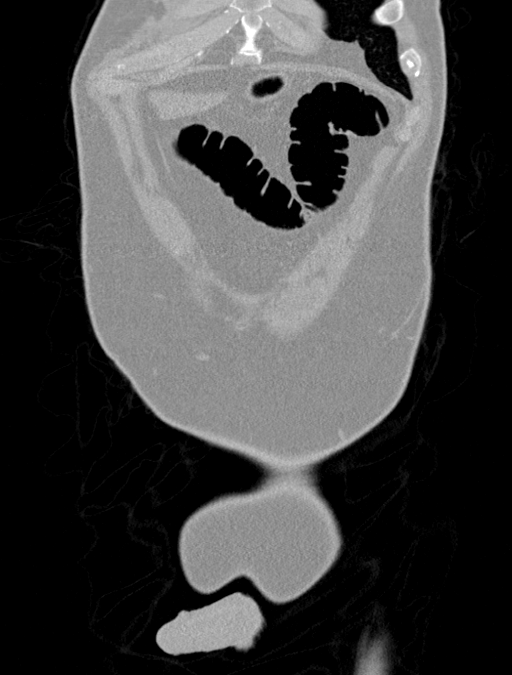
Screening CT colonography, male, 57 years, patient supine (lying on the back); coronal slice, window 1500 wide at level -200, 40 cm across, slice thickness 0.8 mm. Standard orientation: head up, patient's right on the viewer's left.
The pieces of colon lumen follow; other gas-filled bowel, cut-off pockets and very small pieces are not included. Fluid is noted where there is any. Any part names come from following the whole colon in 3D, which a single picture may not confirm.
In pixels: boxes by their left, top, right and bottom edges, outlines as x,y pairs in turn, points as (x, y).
2 separate pieces of colon lumen.
1. Loop of colon, near the midline: outline (192,125,203,126,207,131,202,147,215,131,222,137,219,150,230,136,247,145,252,155,245,166,256,159,261,164,256,174,264,170,268,173,259,195,264,195,271,178,279,181,290,194,286,207,289,209,294,200,299,204,301,225,274,226,256,218,237,205,219,181,183,157,178,151,179,135); 2.8 cm wide.
2. Loop of colon, on the patient's left: outline (321,83,331,84,333,91,336,83,350,84,364,95,376,98,387,116,384,125,378,112,374,112,378,126,374,134,336,129,332,121,327,122,332,136,341,134,347,139,344,148,333,150,345,155,347,163,340,166,344,173,336,175,343,179,341,187,331,189,334,201,324,207,301,198,297,185,310,186,312,182,296,180,289,161,291,145,301,143,290,136,297,129,291,126,292,113,301,97); 3.3 cm wide.